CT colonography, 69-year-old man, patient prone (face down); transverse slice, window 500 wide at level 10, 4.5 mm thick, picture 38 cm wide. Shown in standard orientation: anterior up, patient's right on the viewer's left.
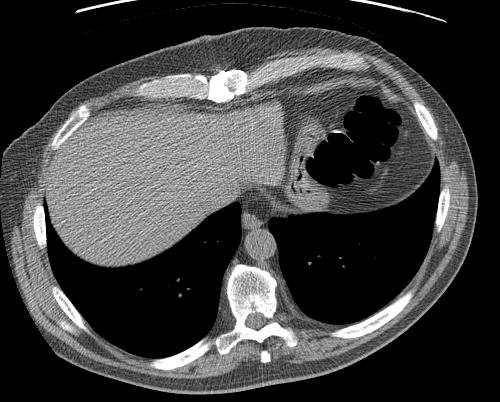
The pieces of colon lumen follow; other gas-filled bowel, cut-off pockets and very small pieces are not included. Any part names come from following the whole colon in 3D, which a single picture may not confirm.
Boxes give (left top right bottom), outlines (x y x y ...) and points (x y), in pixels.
The slice lies about 20 cm above the iliac crests. The open lumen of the colon shows in one place.
1. Left colic (splenic) flexure, on the patient's left: outline (361 99 377 101 385 114 396 115 399 119 397 122 384 121 396 128 395 137 389 144 382 140 378 142 388 149 387 156 374 160 368 157 371 170 367 174 350 170 347 179 342 180 313 176 308 165 311 161 318 163 315 155 322 144 331 146 330 136 342 134 351 144 357 143 349 135 355 132 346 127 345 120 351 112 362 116 367 114 355 108); 2.6 cm wide; no fluid.